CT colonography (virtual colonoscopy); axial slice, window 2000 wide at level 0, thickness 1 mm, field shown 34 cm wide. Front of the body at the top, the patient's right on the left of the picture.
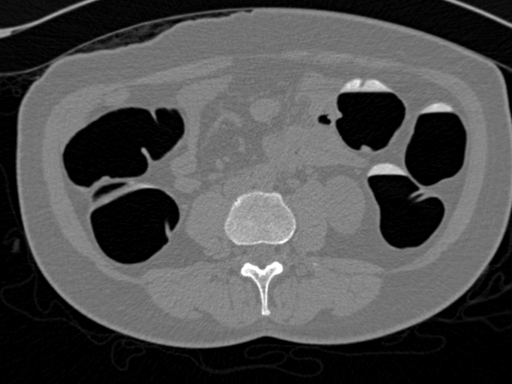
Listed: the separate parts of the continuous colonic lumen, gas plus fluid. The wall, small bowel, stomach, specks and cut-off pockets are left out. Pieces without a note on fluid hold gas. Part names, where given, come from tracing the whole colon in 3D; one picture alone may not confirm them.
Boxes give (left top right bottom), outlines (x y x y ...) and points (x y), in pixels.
Patient prone: fluid settles along the anterior wall.
Level: about 5 cm above the iliac crests. 6 separate pieces of colon lumen.
1. Transverse colon, on the patient's right: (63 108 183 186); 3.9 cm wide.
2. Ascending colon, on the patient's right: (91 185 178 262); 4.4 cm wide; a little fluid, tagged bright, near 240 HU, up to 4 mm deep, fluid at (134 185 146 190).
3. Ascending colon, on the patient's right: (94 183 123 196); 0.5 cm wide.
4. Transverse colon, on the patient's left: (336 79 404 149); 3.8 cm wide; about 15% fluid, tagged bright, near 510 HU, up to 11 mm deep, fluid at (340 79 391 94).
5. Descending colon, on the patient's left: outline (378 164 391 164 405 172 405 176 418 188 407 197 412 199 419 195 414 203 428 198 441 202 441 219 421 243 398 247 384 237 380 227 380 205 368 180 369 171); 3.1 cm wide; about 10% fluid, contrast-tagged, about 540 HU, up to 9 mm deep, fluid at (368 164 405 177).
6. Transverse colon, on the patient's left: (405 103 465 185); 3.7 cm wide; 5% of it is fluid, tagged (530 HU), up to 8 mm deep, fluid at (422 103 453 114).
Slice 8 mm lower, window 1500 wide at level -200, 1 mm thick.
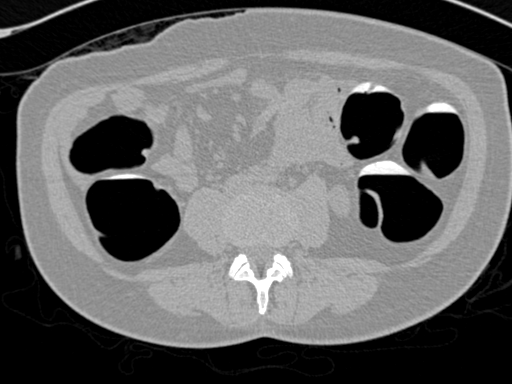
Colon lumen: 6 pieces.
1. Transverse colon, on the patient's right: (70 116 151 172); 3.3 cm wide.
2. Ascending colon, on the patient's right: (86 179 179 260); 4.7 cm wide; gas, with bright residue at its wall.
3. Transverse colon, on the patient's left: (341 83 402 158); 3.5 cm wide; fluid fills about 10%, tagged bright, near 490 HU, up to 8 mm deep, fluid at (351 83 388 94).
4. Descending colon, on the patient's left: outline (381 161 398 164 409 177 439 199 442 206 439 216 423 235 395 241 382 231 384 211 380 195 371 188 358 186 363 168); 3.6 cm wide; fluid fills about 15%, tagged bright, near 550 HU, up to 11 mm deep, fluid at (361 161 408 176).
5. Descending colon, on the patient's left: (360 191 377 227); 1.1 cm wide.
6. Transverse colon, on the patient's left: (403 103 463 177); 3.5 cm wide; 10% of it is fluid, contrast-tagged, about 610 HU, up to 8 mm deep, fluid at (424 103 455 114).
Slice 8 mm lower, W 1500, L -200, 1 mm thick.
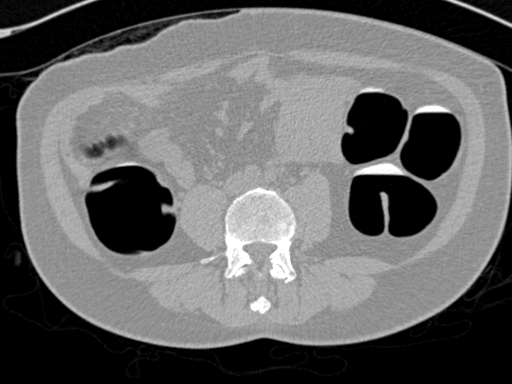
Colon lumen: 4 pieces.
1. Ascending colon, on the patient's right: (86 166 174 252); 4.5 cm wide; gas-filled; some tagged residue lies along the wall.
2. Transverse colon, on the patient's left: (342 89 406 163); 3.5 cm wide; a little fluid, tagged bright, near 390 HU, up to 3 mm deep, fluid at (362 89 382 93).
3. Descending colon, on the patient's left: (349 163 436 235); 3.0 cm wide; 10% of it is fluid, contrast-tagged, about 570 HU, up to 9 mm deep, fluid at (357 163 403 175).
4. Transverse colon, on the patient's left: (401 106 460 179); 3.4 cm wide; 5% of it is fluid, tagged bright, near 600 HU, up to 6 mm deep, fluid at (417 106 448 114).